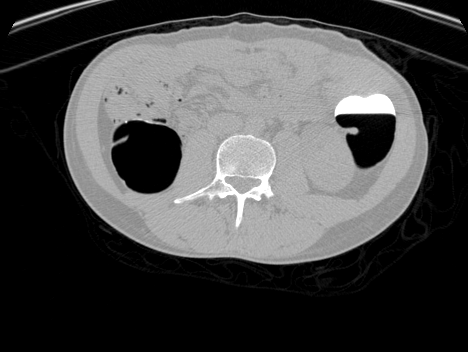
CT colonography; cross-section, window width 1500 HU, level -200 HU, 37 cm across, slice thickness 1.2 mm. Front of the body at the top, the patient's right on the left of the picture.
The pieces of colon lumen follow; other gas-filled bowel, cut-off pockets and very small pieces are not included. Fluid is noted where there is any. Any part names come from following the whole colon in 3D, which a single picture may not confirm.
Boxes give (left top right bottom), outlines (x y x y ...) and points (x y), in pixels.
The fluid lies against the anterior wall of the bowel, so the patient is prone.
Height: about 3 cm above the iliac crests. The open lumen of the colon shows in 2 places.
Ascending colon, on the patient's right, at (112 121 180 192): 4.7 cm wide. Descending colon, on the patient's left, at (335 94 394 166): 3.2 cm wide, fluid fills about 35%, contrast-tagged, about 1200 HU, up to 18 mm deep, fluid at (335 94 394 116).